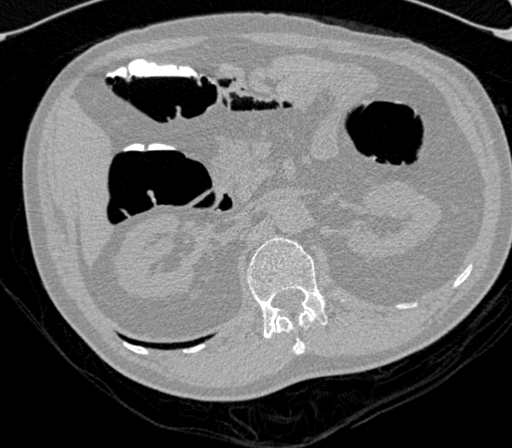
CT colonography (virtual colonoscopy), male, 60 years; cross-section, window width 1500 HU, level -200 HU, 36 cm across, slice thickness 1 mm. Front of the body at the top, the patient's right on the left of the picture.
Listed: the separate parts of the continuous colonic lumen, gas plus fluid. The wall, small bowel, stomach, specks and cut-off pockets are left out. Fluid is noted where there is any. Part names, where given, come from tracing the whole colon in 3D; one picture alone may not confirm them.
Boxes give (left top right bottom), outlines (x y x y ...) and points (x y), in pixels.
Position: prone, as the fluid layers on the anterior side.
The slice lies about 12 cm above the iliac crests. The open lumen of the colon shows in 4 places.
1. Colonic loop, on the patient's right: outline (137 59 158 65 189 67 196 74 197 86 202 86 201 78 204 77 215 87 215 100 201 113 190 117 182 115 182 107 176 104 172 118 167 115 166 121 154 119 129 98 117 94 113 85 107 82 109 73); 3.5 cm wide; fluid fills about 25%, contrast-tagged, about 890 HU, up to 16 mm deep, fluid at (108 59 196 80).
2. Colonic loop, on the patient's right: (108 144 211 223); 3.4 cm wide; about 5% fluid, tagged (940 HU), up to 6 mm deep, fluid at (124 144 174 152).
3. Colonic loop, on the patient's right: (195 193 214 206); 0.6 cm wide.
4. Colonic loop, on the patient's left: (346 102 422 164); 3.9 cm wide.